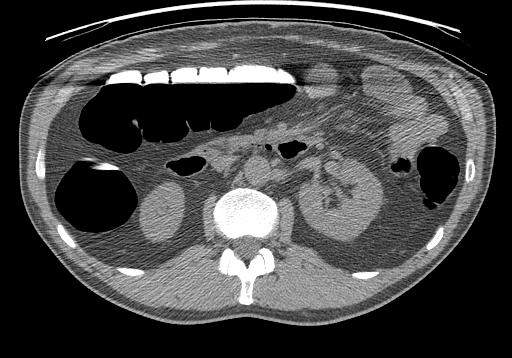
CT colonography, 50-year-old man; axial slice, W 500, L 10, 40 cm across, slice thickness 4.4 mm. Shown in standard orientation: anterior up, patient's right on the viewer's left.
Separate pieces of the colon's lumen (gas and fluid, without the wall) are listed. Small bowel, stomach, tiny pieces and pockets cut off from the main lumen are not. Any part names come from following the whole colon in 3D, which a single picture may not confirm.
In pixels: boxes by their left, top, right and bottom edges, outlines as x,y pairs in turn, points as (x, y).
The fluid lies against the anterior wall of the bowel, so the patient is prone.
Level: about 9 cm above the iliac crests. Colon lumen: 3 pieces.
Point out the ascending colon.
On the patient's right, (l=56, t=164, r=136, b=230), 4.6 cm wide, fluid fills about 5%, contrast-tagged, about 470 HU, up to 6 mm deep, fluid at (l=96, t=164, r=118, b=171).
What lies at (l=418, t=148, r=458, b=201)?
Descending colon, 2.6 cm wide, gas only.
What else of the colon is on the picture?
Transverse colon, on the patient's right, outline (247,64,283,71,291,78,293,91,282,101,242,116,234,127,217,129,209,118,207,128,195,130,185,118,187,131,180,138,152,140,144,135,145,128,133,115,129,123,140,141,129,151,94,141,81,129,84,108,112,75,124,71,138,71,142,75,172,72,184,67,231,70), 4.5 cm wide, fluid fills about 25%, contrast-tagged, about 560 HU, up to 20 mm deep, fluid at (l=106, t=64, r=292, b=88).
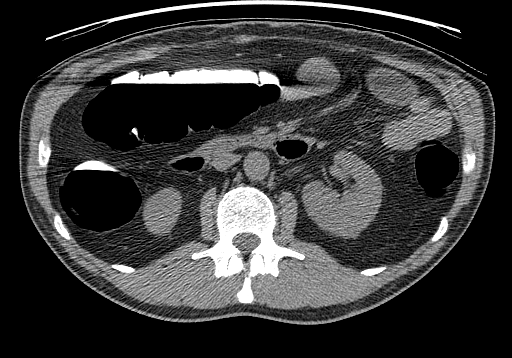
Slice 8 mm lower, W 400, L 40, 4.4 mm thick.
Colon lumen: 3 pieces.
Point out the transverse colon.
On the patient's right, (l=83, t=69, r=278, b=148), 4.9 cm wide, 20% of it is fluid, tagged (500 HU), up to 15 mm deep, fluid at (l=112, t=69, r=278, b=87).
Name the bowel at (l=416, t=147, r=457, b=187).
Descending colon, 3.0 cm wide, gas-filled, no fluid.
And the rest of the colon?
Ascending colon, on the patient's right, (l=66, t=161, r=140, b=229), 4.0 cm wide, 10% of it is fluid, tagged bright, near 690 HU, up to 10 mm deep, fluid at (l=74, t=161, r=113, b=173).
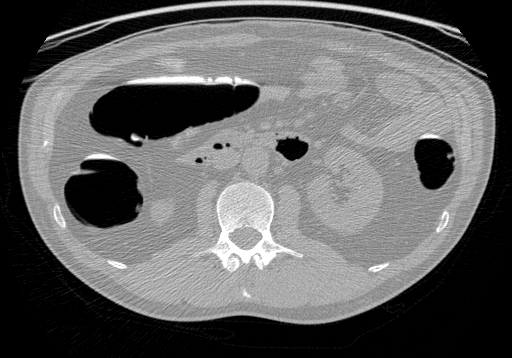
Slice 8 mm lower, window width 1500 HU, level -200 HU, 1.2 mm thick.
The open lumen of the colon shows in 3 places.
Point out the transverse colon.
On the patient's right, (l=90, t=76, r=258, b=145), 4.7 cm wide, 15% of it is fluid, contrast-tagged, about 510 HU, up to 9 mm deep, fluid at (l=125, t=76, r=254, b=87).
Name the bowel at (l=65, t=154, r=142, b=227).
Ascending colon, 4.3 cm wide, about 5% fluid, tagged bright, near 570 HU, up to 6 mm deep, fluid at (l=87, t=154, r=118, b=161).
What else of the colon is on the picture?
Descending colon, on the patient's left, (l=415, t=134, r=453, b=188), 2.5 cm wide, about 5% fluid, tagged bright, near 460 HU, up to 5 mm deep, fluid at (l=420, t=134, r=441, b=139).